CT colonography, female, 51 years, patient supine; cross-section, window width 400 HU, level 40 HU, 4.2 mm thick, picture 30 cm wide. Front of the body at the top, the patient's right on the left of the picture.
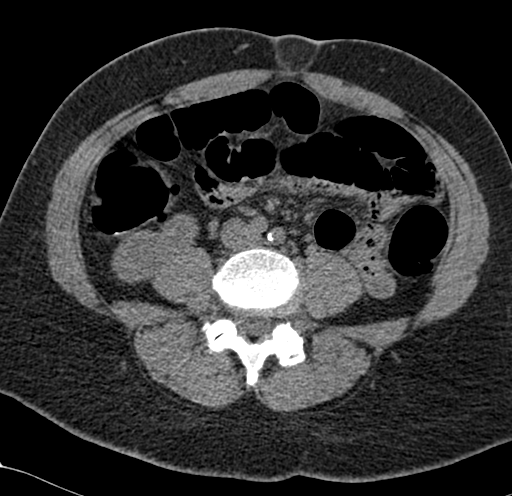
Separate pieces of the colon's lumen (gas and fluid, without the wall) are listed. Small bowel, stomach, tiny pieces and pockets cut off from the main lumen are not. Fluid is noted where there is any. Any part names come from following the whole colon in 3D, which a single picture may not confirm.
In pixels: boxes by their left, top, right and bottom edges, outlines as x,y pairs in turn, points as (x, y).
The slice lies about 1 cm above the top of the iliac crests. The open lumen of the colon shows in 2 places.
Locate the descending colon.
On the patient's left, (l=392, t=207, r=445, b=272), 2.8 cm wide.
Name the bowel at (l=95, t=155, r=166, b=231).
Upper cecum or lowest ascending colon, 3.0 cm wide.